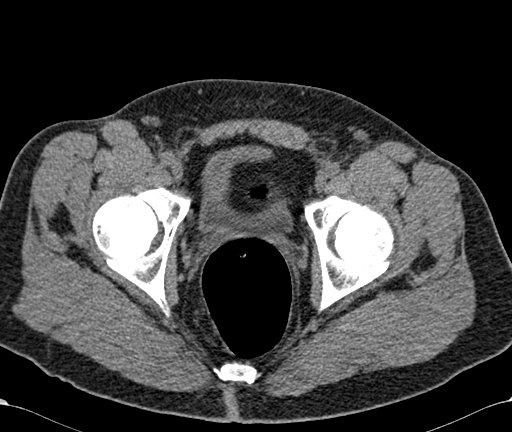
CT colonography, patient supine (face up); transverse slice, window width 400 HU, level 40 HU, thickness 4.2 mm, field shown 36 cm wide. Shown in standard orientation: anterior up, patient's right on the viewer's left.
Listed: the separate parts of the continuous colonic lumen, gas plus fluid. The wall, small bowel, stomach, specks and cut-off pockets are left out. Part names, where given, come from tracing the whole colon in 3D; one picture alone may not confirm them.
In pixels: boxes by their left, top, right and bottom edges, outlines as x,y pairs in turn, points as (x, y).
The slice lies about 14 cm below the iliac crests. One piece of colon lumen.
Rectum, near the midline, at (l=203, t=241, r=290, b=356): 5.9 cm wide, gas-filled, no fluid.